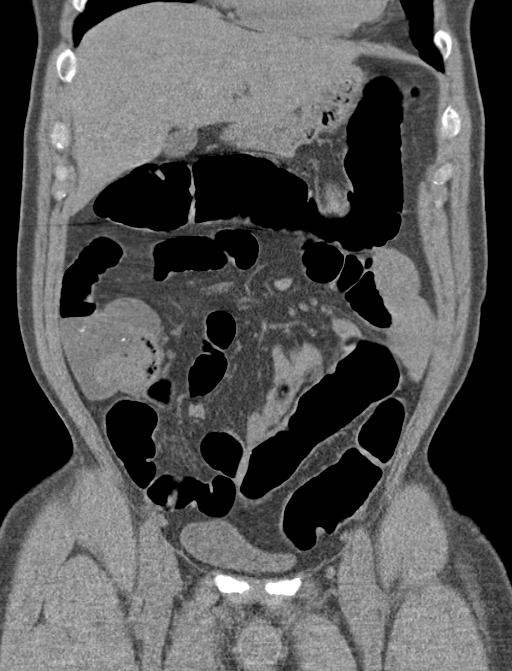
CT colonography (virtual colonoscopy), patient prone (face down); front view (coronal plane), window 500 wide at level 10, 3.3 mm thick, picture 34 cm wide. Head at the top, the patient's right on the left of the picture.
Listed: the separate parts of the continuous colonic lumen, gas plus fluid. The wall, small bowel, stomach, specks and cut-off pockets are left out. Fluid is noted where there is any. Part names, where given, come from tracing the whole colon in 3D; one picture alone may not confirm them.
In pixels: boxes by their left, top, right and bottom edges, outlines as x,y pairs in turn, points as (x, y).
The open lumen of the colon shows in 6 places.
Cecum, on the patient's right, at outline (132,299,143,302,149,310,156,313,161,320,159,334,155,334,145,345,139,345,141,348,136,354,124,354,112,347,105,350,86,344,85,342,99,337,96,334,79,334,94,329,96,324,83,323,89,322,92,316,98,316,106,309,109,301): 3.3 cm wide, filled with fluid, not tagged, about 30 HU. Transverse colon, on the patient's right, at (l=95, t=164, r=189, b=229): 3.3 cm wide. Left colic (splenic) flexure running into the transverse colon, across the midline, at outline (379,82,393,88,400,116,400,207,394,211,399,223,396,232,383,244,352,248,338,239,325,238,304,222,258,222,244,206,228,216,197,221,194,166,202,159,241,155,264,160,273,169,298,179,305,186,305,194,301,195,304,203,309,205,311,200,317,215,329,226,342,223,353,211,349,194,356,193,346,168,352,147,349,125,368,98,366,90): 3.6 cm wide. Sigmoid colon, on the patient's left, at outline (359,345,385,349,397,372,395,386,317,440,282,481,257,495,244,493,242,485,254,449,281,432,291,434,290,422,303,396,325,377,334,375,341,361): 3.5 cm wide. Sigmoid colon, on the patient's left, at outline (352,449,377,467,380,475,349,515,337,513,331,530,321,524,314,525,312,544,298,546,286,531,287,506,298,490,337,465): 3.1 cm wide. Junction of the sigmoid and descending colon, on the patient's left, at outline (389,400,397,402,401,407,402,418,392,452,390,456,383,460,362,445,359,437,362,429,375,415,378,408,383,402): 2.3 cm wide.